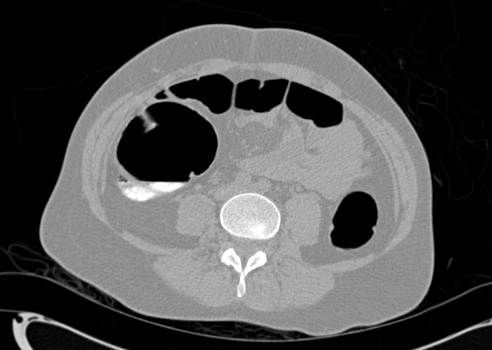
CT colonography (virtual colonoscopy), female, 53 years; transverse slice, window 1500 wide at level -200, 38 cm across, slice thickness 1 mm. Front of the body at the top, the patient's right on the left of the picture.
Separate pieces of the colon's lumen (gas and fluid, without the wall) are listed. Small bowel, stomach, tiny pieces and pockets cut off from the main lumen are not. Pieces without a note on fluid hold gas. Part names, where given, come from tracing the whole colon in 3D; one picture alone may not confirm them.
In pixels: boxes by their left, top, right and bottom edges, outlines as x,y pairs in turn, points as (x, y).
Position: supine (face up), as the fluid layers on the back side.
The slice lies about 1 cm above the top of the iliac crests. 2 separate pieces of colon lumen.
1. Cecum near the ascending colon, on the patient's right: outline (164,102,182,105,208,122,216,147,203,171,196,174,191,170,183,185,144,199,145,180,125,168,117,150,134,118,142,120,144,133,159,124,147,109); 4.7 cm wide; about 10% fluid, tagged (540 HU), up to 15 mm deep, fluid at (l=143, t=181, r=183, b=199).
2. Descending colon, on the patient's left: (l=331, t=192, r=376, b=247); 3.0 cm wide.